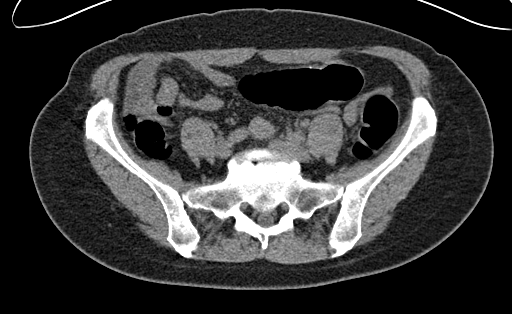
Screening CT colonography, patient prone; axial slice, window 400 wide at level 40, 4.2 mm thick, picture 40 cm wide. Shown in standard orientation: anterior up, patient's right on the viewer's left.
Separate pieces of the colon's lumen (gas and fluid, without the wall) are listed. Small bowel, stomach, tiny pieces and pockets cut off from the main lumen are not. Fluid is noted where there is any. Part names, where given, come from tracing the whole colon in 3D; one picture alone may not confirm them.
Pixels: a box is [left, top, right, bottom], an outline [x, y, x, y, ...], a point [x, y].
Level: about 3 cm below the top of the iliac crests. Colon lumen: 3 pieces.
1. Transverse colon, on the patient's left: [241, 62, 361, 108]; 3.0 cm wide; under 5% fluid, up to 4 mm deep, fluid at [334, 62, 345, 66].
2. Sigmoid-descending junction, on the patient's left: [355, 144, 367, 154]; 0.7 cm wide.
3. Sigmoid-descending junction, on the patient's left: [361, 99, 396, 145]; 2.2 cm wide.